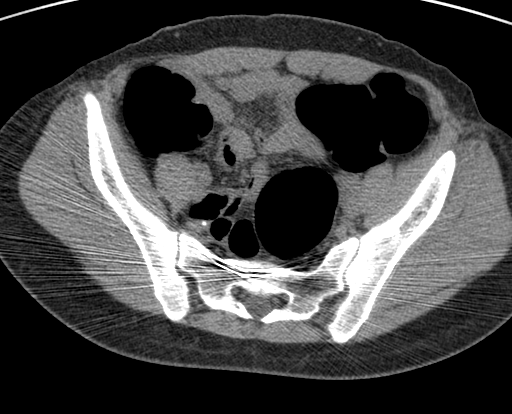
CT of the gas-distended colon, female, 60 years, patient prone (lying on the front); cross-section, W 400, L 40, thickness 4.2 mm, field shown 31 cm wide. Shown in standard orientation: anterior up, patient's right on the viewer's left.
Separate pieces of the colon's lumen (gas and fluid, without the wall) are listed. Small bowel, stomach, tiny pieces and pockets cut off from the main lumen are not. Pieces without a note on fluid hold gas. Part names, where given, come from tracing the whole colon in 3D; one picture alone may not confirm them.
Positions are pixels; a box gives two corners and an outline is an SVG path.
The slice lies about 6 cm below the top of the iliac crests. Colon lumen: 3 pieces.
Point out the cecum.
On the patient's right, x1=126 y1=68 x2=210 y2=149, 3.7 cm wide.
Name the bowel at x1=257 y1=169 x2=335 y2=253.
Upper rectum or lowest sigmoid colon, 4.2 cm wide.
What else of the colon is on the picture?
Transverse colon, on the patient's left, outline M379 75L399 78L401 91L421 104L425 113L423 130L412 146L397 151L389 150L384 137L379 135L375 149L383 158L360 169L346 168L335 157V149L304 121L299 113V99L319 87L323 92L336 86L363 87L374 105L380 91L372 82Z, 3.5 cm wide.